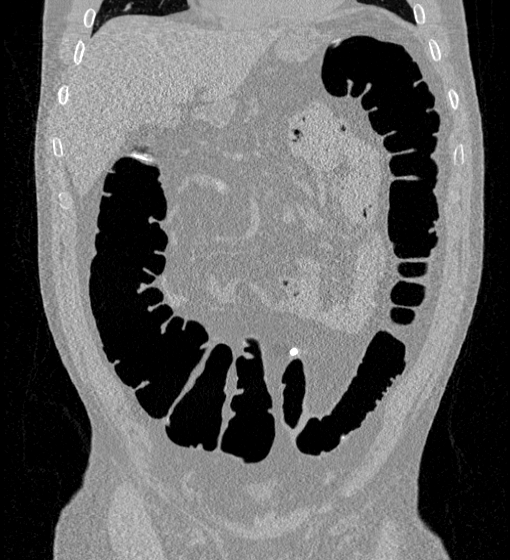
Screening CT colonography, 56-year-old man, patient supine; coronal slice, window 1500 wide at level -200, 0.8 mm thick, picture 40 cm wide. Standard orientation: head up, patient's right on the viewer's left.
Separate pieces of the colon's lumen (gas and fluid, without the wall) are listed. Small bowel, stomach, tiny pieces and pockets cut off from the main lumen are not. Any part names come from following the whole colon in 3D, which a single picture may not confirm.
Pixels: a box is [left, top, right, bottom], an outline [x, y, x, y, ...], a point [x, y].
The open lumen of the colon shows in 9 places.
Ascending colon near the right colic (hepatic) flexure, on the patient's right, at outline [122, 158, 155, 167, 165, 200, 163, 218, 147, 218, 166, 235, 163, 250, 152, 252, 164, 257, 164, 265, 157, 274, 143, 266, 154, 278, 140, 282, 136, 293, 157, 289, 162, 299, 146, 309, 165, 304, 171, 309, 159, 326, 161, 335, 176, 316, 182, 331, 191, 320, 207, 335, 198, 347, 204, 349, 200, 358, 159, 418, 144, 409, 135, 392, 150, 381, 133, 387, 117, 374, 120, 360, 109, 360, 91, 305, 100, 205, 103, 196, 112, 195, 104, 190, 105, 179]: 4.4 cm wide, gas, with bright residue at its wall. Cecum near the ascending colon, on the patient's right, at outline [219, 344, 230, 349, 231, 362, 222, 388, 225, 396, 220, 408, 216, 444, 212, 449, 204, 448, 201, 442, 195, 446, 179, 444, 168, 436, 166, 426, 170, 426, 175, 406, 194, 386, 212, 350]: 3.7 cm wide, filled with gas. Sigmoid colon near the rectum, near the midline, at outline [250, 340, 256, 343, 260, 352, 262, 380, 271, 401, 266, 412, 273, 418, 274, 431, 267, 454, 254, 462, 247, 462, 221, 447, 229, 421, 236, 415, 231, 406, 232, 399, 245, 390, 237, 387, 236, 360, 240, 356, 245, 359, 255, 356, 244, 350, 251, 345]: 3.6 cm wide, no fluid. Sigmoid colon, on the patient's left, at [282, 359, 304, 427]: 1.5 cm wide, filled with gas. Sigmoid colon near the descending colon, on the patient's left, at outline [378, 332, 389, 334, 404, 346, 401, 373, 388, 379, 391, 383, 380, 392, 380, 399, 374, 400, 373, 409, 365, 413, 359, 426, 342, 432, 335, 446, 321, 449, 316, 455, 302, 452, 297, 437, 310, 419, 320, 422, 332, 414, 358, 375, 359, 365]: 2.9 cm wide, no fluid. Descending colon running into the left colic (splenic) flexure, on the patient's left, at outline [356, 36, 401, 46, 421, 75, 412, 87, 424, 82, 434, 98, 425, 112, 435, 112, 439, 121, 429, 154, 436, 167, 431, 191, 438, 216, 427, 229, 437, 238, 427, 256, 399, 257, 388, 231, 392, 182, 421, 178, 395, 175, 390, 162, 417, 149, 386, 148, 385, 138, 397, 131, 381, 134, 373, 128, 369, 113, 378, 107, 362, 104, 369, 81, 357, 96, 349, 78, 344, 95, 330, 93, 323, 82, 328, 47]: 3.7 cm wide, filled with gas. Descending colon, on the patient's left, at [391, 282, 423, 305]: 1.7 cm wide, filled with gas. Descending colon near the sigmoid colon, on the patient's left, at [391, 308, 413, 324]: 1.2 cm wide, filled with gas. Descending colon, on the patient's left, at [399, 262, 425, 276]: 1.1 cm wide, no fluid.